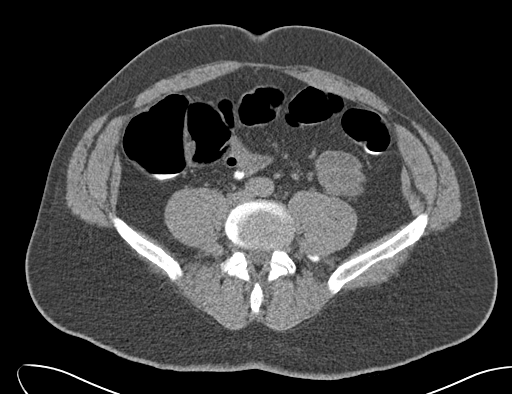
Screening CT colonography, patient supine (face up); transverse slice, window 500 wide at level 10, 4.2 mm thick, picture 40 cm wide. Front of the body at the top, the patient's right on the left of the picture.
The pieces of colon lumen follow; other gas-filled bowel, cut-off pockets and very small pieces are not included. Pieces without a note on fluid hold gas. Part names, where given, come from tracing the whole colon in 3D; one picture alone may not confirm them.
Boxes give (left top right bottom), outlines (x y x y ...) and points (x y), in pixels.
The slice lies about 1 cm below the iliac crests. 6 separate pieces of colon lumen.
1. Cecum near the ascending colon, on the patient's right: (124 95 187 172); 4.2 cm wide; gas, with bright residue at its wall.
2. Cecum, on the patient's right: (189 104 228 159); 2.4 cm wide.
3. Sigmoid colon, near the midline: outline (260 89 269 91 273 90 280 95 277 101 270 98 267 100 267 109 273 114 273 117 264 121 246 123 242 120 240 113 243 99 247 95 253 96); 2.0 cm wide.
4. Sigmoid colon, on the patient's left: (289 88 330 121); 2.4 cm wide.
5. Sigmoid colon, on the patient's left: (330 95 341 108); 0.6 cm wide.
6. Descending colon near the sigmoid colon, on the patient's left: outline (351 110 369 112 377 116 377 122 388 136 388 142 383 149 373 150 369 148 369 144 374 137 372 135 357 139 346 131 343 125 343 118 345 114); 2.1 cm wide; gas, with bright residue at its wall.
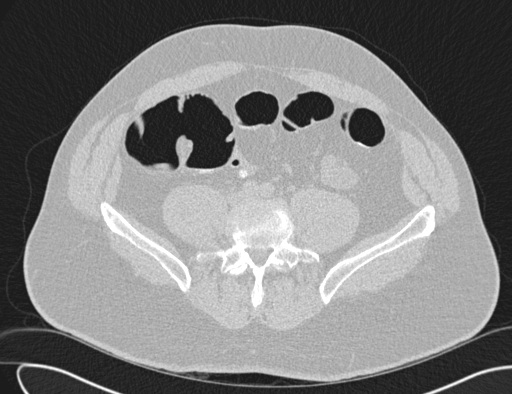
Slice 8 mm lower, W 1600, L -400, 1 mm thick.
4 separate pieces of colon lumen.
1. Cecum, on the patient's right: outline (199 94 212 101 232 128 224 139 226 143 234 142 224 163 205 173 188 166 194 143 185 134 175 140 176 167 169 162 144 164 128 152 127 131 133 123 142 138 145 129 142 115 147 110 176 96 177 110 182 113 190 95); 3.2 cm wide; under 5% fluid, about 140 HU, up to 5 mm deep, fluid at (193 167 214 173).
2. Sigmoid colon, near the midline: (235 92 277 124); 2.4 cm wide.
3. Sigmoid colon, on the patient's left: (284 92 333 126); 1.9 cm wide.
4. Junction of the sigmoid and descending colon, on the patient's left: (349 109 384 145); 2.5 cm wide.
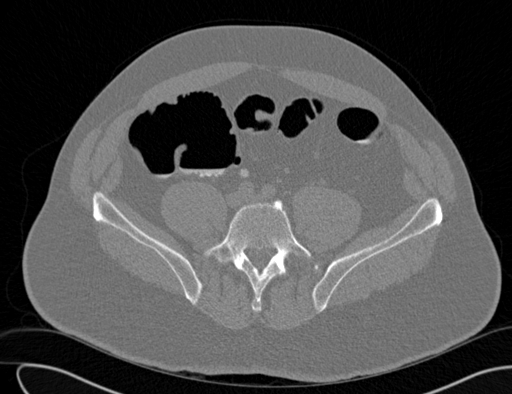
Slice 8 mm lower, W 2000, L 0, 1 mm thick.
The open lumen of the colon shows in 4 places.
1. Cecum, on the patient's right: (129 92 239 176); 4.1 cm wide; 5% of it is fluid, contrast-tagged, about 320 HU, up to 9 mm deep, fluid at (180 166 227 176).
2. Sigmoid colon, near the midline: outline (253 95 268 98 273 103 273 110 271 112 260 108 255 109 253 112 254 119 257 122 262 123 266 121 269 124 265 129 258 129 257 127 252 126 241 128 237 123 234 113 248 97); 1.4 cm wide.
3. Sigmoid colon, on the patient's left: outline (299 99 307 100 314 116 311 118 305 113 304 118 307 124 297 134 293 136 285 135 284 132 279 128 280 120 286 107 290 106 294 101); 1.9 cm wide.
4. Junction of the sigmoid and descending colon, on the patient's left: (338 108 377 139); 2.4 cm wide; gas, with bright residue at its wall.